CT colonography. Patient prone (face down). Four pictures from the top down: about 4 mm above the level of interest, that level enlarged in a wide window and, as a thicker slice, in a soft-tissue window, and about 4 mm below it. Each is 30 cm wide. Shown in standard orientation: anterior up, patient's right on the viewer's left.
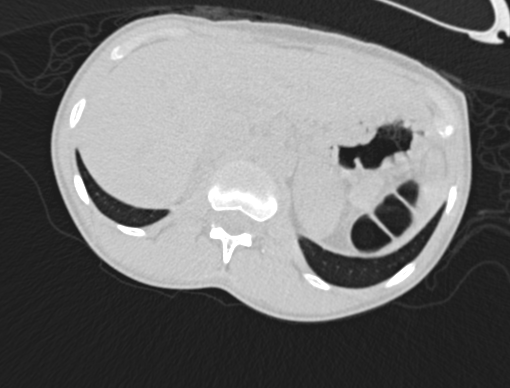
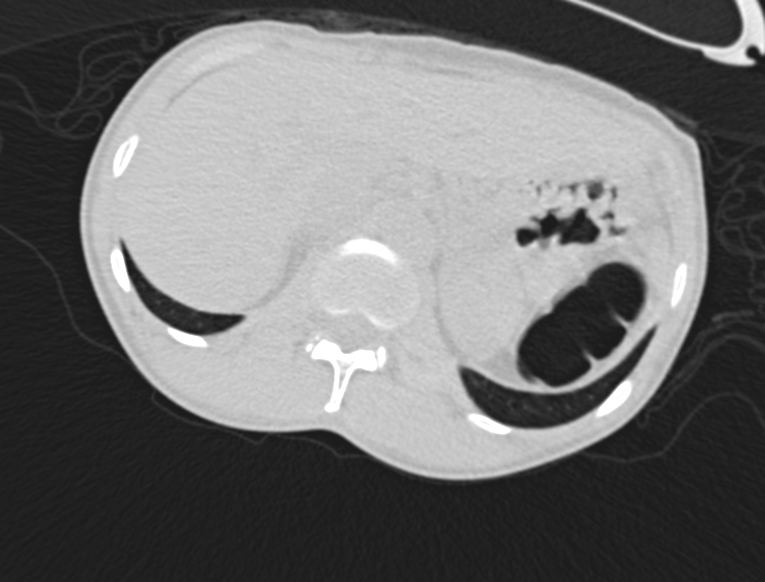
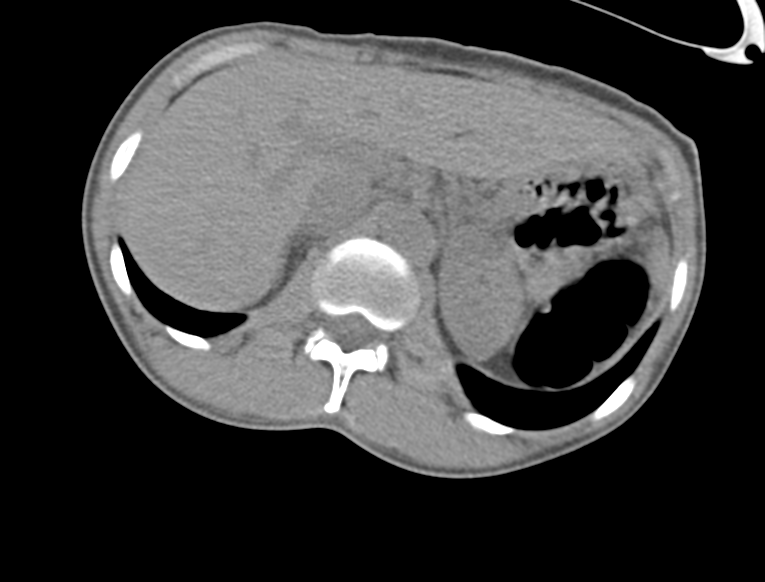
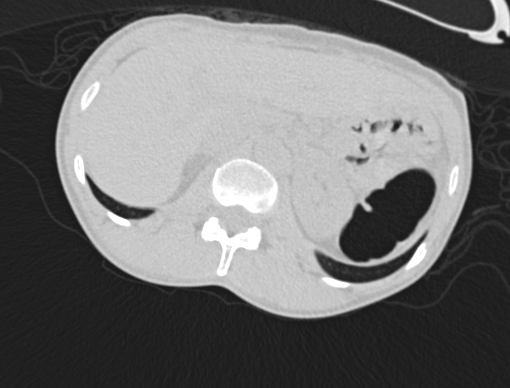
Level: about 10 cm above the top of the iliac crests.
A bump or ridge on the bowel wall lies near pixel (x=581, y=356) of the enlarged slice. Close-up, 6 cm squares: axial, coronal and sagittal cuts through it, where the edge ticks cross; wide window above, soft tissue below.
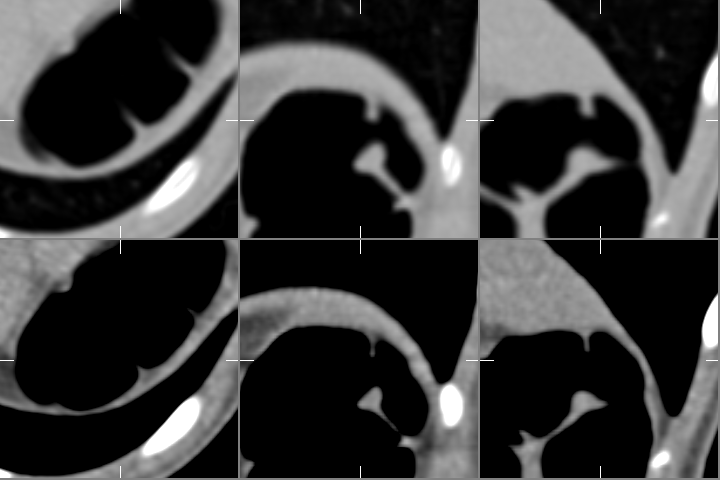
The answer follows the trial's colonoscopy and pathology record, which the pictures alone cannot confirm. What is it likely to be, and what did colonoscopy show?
Likely a fold or residue; no polyp is recorded here or elsewhere in this colon.